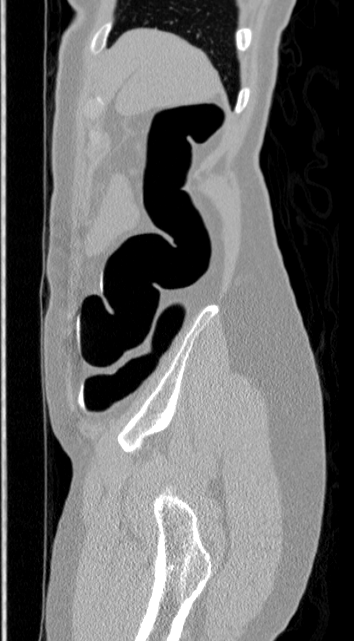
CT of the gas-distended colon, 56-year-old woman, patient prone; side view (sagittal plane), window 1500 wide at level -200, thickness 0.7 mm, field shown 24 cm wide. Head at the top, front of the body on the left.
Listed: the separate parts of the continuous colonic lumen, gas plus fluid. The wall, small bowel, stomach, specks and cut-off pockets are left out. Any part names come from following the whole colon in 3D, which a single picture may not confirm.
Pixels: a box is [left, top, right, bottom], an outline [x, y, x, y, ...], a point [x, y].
The plane lies 11 cm left of the midline. 2 separate pieces of colon lumen.
| Part | Place | Width | Content |
| --- | --- | --- | --- |
| splenic flexure running into the transverse colon | outline [201, 104, 217, 106, 223, 113, 222, 122, 202, 142, 188, 134, 185, 137, 190, 145, 190, 162, 179, 189, 188, 195, 206, 230, 210, 247, 207, 267, 186, 286, 166, 288, 153, 281, 158, 300, 144, 338, 110, 364, 91, 364, 83, 356, 82, 342, 77, 338, 77, 318, 82, 314, 84, 300, 92, 295, 100, 297, 109, 314, 115, 313, 104, 294, 109, 257, 128, 238, 137, 235, 159, 235, 170, 246, 177, 247, 174, 238, 156, 226, 144, 204, 144, 175, 153, 119, 161, 111] | 3.4 cm | a little fluid, tagged bright, near 390 HU, up to 3 mm deep, fluid at [77, 316, 81, 340] |
| sigmoid colon near the descending colon | outline [173, 306, 183, 309, 181, 325, 153, 370, 133, 391, 114, 400, 105, 409, 82, 407, 79, 403, 81, 385, 96, 375, 115, 374, 130, 360, 151, 353, 157, 322, 164, 310] | 2.3 cm | about 5% fluid, tagged bright, near 660 HU, up to 5 mm deep, fluid at [79, 385, 86, 407] |